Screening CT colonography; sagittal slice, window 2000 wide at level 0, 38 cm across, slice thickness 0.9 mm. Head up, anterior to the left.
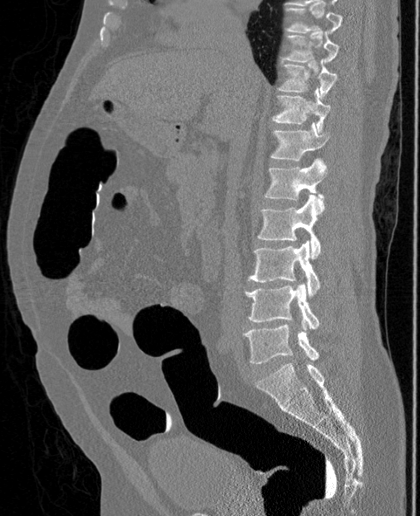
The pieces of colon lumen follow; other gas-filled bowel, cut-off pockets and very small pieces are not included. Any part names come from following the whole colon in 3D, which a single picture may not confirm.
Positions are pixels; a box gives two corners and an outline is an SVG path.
Patient supine: fluid settles along the back wall.
The plane lies 2 cm right of the midline. Colon lumen: 4 pieces.
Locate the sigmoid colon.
x1=68 y1=315 x2=117 y2=368, 4.3 cm wide, filled with gas; x1=110 y1=393 x2=171 y2=440, 3.5 cm wide, about 5% fluid, tagged (920 HU), up to 7 mm deep, fluid at x1=164 y1=412 x2=171 y2=431; stretch from the rectum to the sigmoid colon, outline M155 305L177 310L197 330L217 386L212 407L230 403L262 418L278 432L306 441L332 466L336 478L332 497L309 499L297 515L266 514L262 487L275 472L290 469L278 464L269 470H255L239 454L188 429L162 369L163 361L180 354L183 348L152 355L142 350L134 336L137 314Z, 4.3 cm wide, a little fluid, contrast-tagged, about 1110 HU, up to 13 mm deep, fluid at x1=323 y1=458 x2=336 y2=499.
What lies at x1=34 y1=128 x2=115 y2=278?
Transverse colon, 4.8 cm wide, gas-filled; some tagged residue lies along the wall.